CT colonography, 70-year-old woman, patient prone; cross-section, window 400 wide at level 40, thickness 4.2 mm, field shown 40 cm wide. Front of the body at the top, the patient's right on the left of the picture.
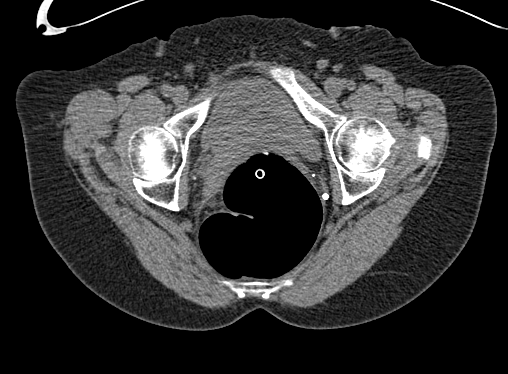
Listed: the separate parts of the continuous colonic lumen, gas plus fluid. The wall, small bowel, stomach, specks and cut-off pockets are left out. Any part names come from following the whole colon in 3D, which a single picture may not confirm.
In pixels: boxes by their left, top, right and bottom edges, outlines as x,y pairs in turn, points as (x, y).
The slice lies about 12 cm below the top of the iliac crests. One piece of colon lumen.
1. Rectum near the sigmoid colon, across the midline: (l=200, t=156, r=321, b=276); 5.2 cm wide; filled with gas.
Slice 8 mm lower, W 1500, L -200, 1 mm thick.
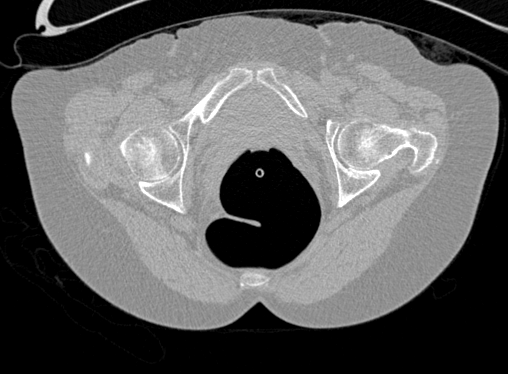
The open lumen of the colon shows in one place.
1. Rectum near the sigmoid colon, across the midline: (l=206, t=148, r=320, b=268); 5.4 cm wide; gas only.
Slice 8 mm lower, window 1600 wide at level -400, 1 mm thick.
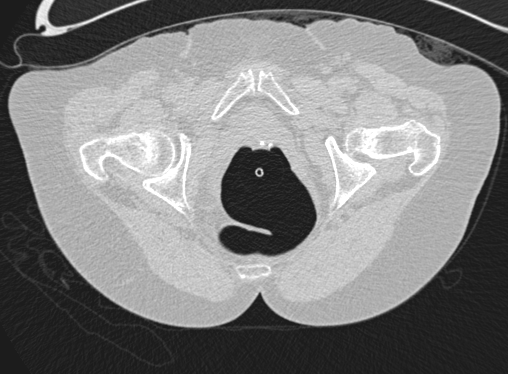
One piece of colon lumen.
1. Rectum near the sigmoid colon, near the midline: (l=220, t=148, r=315, b=254); 5.7 cm wide; no fluid.